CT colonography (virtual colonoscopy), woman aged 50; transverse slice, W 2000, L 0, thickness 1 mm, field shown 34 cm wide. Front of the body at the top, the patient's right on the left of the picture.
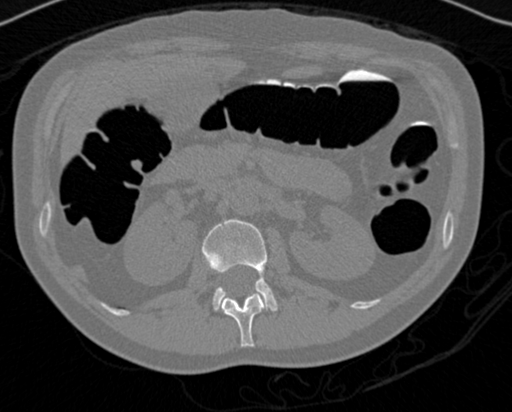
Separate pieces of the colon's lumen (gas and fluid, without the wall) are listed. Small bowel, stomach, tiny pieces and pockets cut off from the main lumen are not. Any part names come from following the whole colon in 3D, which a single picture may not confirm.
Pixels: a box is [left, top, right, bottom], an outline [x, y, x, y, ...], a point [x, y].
Position: prone (lying on the front), as the fluid layers on the front side.
Height: about 10 cm above the top of the iliac crests. 4 separate pieces of colon lumen.
1. Hepatic flexure, on the patient's right: outline [126, 106, 133, 106, 136, 111, 142, 107, 152, 116, 170, 148, 165, 155, 158, 153, 160, 161, 148, 171, 142, 169, 139, 158, 129, 161, 142, 178, 139, 184, 122, 181, 127, 189, 135, 189, 138, 194, 124, 233, 110, 243, 96, 235, 86, 215, 75, 224, 68, 220, 65, 209, 71, 203, 62, 203, 60, 185, 63, 172, 77, 156, 93, 171, 96, 169, 82, 152, 87, 135, 97, 133, 108, 143, 109, 137, 97, 123, 108, 112, 124, 110]; 3.3 cm wide; gas only.
2. Transverse colon, on the patient's left: outline [354, 70, 388, 78, 398, 96, 391, 118, 357, 144, 326, 147, 319, 137, 314, 143, 286, 142, 264, 135, 260, 126, 251, 132, 237, 129, 226, 106, 222, 108, 224, 127, 205, 129, 200, 125, 203, 115, 218, 101, 244, 87, 255, 86, 257, 81, 273, 79, 308, 88, 313, 93, 320, 84, 330, 84, 340, 96, 338, 81]; 3.7 cm wide; fluid fills about 5%, tagged (880 HU), up to 10 mm deep, fluid at [338, 70, 389, 84], [256, 79, 284, 85] and [286, 84, 300, 89].
3. Descending colon, on the patient's left: [371, 199, 429, 253]; 3.2 cm wide; filled with gas.
4. Left colic (splenic) flexure, on the patient's left: [391, 121, 436, 166]; 2.2 cm wide; about 5% fluid, tagged bright, near 670 HU, up to 4 mm deep, fluid at [411, 121, 428, 126].